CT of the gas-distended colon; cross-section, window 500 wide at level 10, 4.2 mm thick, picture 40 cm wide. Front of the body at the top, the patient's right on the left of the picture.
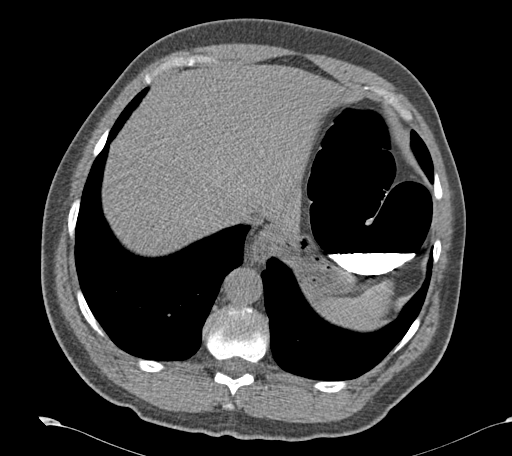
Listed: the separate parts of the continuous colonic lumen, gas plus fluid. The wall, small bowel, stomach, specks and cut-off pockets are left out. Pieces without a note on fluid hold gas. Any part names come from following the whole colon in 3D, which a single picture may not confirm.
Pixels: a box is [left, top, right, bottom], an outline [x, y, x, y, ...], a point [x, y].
Position: supine (lying on the back), as the fluid layers on the posterior side.
The slice lies about 16 cm above the top of the iliac crests. The open lumen of the colon shows in one place.
| Part | Side | Place | Width | Content |
| --- | --- | --- | --- | --- |
| colon | on the patient's left | [308, 112, 431, 274] | 5.6 cm | fluid fills about 10%, tagged (1200 HU), up to 19 mm deep, fluid at [328, 251, 414, 274] |